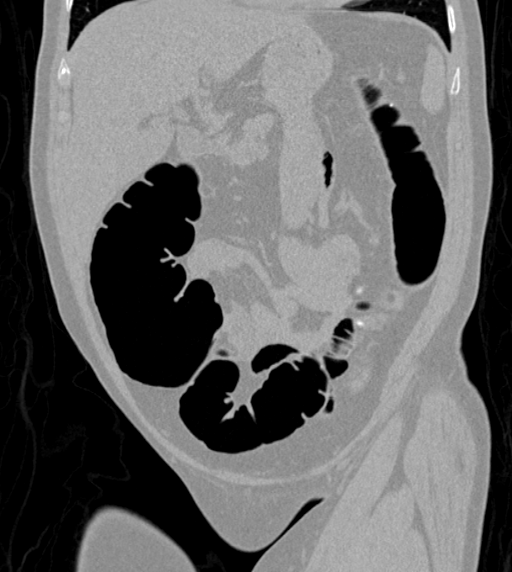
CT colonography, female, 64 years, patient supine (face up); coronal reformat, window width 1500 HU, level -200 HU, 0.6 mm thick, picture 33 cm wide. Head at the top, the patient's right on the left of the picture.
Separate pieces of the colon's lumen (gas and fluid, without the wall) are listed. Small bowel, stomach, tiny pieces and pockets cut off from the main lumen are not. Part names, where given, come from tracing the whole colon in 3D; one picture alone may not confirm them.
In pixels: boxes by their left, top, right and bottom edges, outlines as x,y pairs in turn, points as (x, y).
3 separate pieces of colon lumen.
Loop of colon, on the patient's right, at (l=90, t=164, r=222, b=386): 5.6 cm wide, gas only. Loop of colon, across the midline, at outline (305,358,315,361,325,376,324,390,317,390,324,400,311,416,302,411,303,422,282,438,234,453,215,450,196,437,181,417,181,397,212,361,233,362,238,371,233,390,224,392,227,396,222,401,232,405,220,422,232,419,242,406,255,422,252,397,270,372,284,362,299,371,295,361,303,362): 3.1 cm wide, no fluid. Loop of colon, on the patient's left, at outline (383,106,396,112,392,127,410,127,418,142,410,151,423,153,442,200,444,223,436,262,431,273,417,283,402,279,397,267,392,213,397,184,381,132,372,119,373,112): 3.3 cm wide, gas-filled, no fluid.